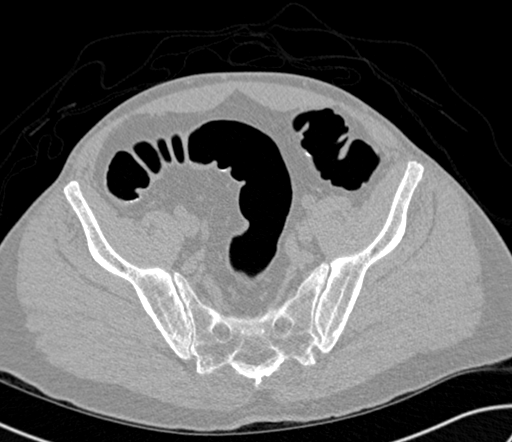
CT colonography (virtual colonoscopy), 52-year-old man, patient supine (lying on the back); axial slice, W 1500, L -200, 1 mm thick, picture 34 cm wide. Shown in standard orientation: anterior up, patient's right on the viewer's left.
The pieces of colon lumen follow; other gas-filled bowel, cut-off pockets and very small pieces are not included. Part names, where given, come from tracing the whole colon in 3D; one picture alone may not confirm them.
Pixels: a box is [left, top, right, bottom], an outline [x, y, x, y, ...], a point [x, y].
The slice lies about 8 cm below the iliac crests. 6 separate pieces of colon lumen.
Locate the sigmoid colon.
On the patient's right, [107, 152, 148, 199], 2.2 cm wide, no fluid; on the patient's right, outline [142, 142, 149, 144, 156, 152, 159, 162, 159, 168, 156, 172, 154, 172, 147, 165, 134, 149, 134, 147, 137, 144], 1.0 cm wide, no fluid; on the patient's right, [158, 140, 170, 160], 0.5 cm wide, gas only; on the patient's right, [172, 136, 183, 161], 0.6 cm wide, gas only; sigmoid colon near the rectum, near the midline, outline [212, 121, 235, 121, 266, 135, 275, 144, 288, 174, 291, 198, 275, 251, 255, 274, 234, 267, 230, 257, 233, 239, 250, 226, 239, 203, 246, 181, 235, 178, 230, 165, 219, 167, 216, 159, 203, 163, 190, 158, 190, 135], 3.3 cm wide, filled with gas; sigmoid colon near the descending colon, on the patient's left, outline [324, 109, 338, 115, 347, 128, 335, 142, 346, 139, 338, 150, 337, 160, 346, 157, 355, 140, 369, 146, 378, 158, 367, 180, 355, 189, 333, 184, 330, 178, 321, 176, 313, 156, 301, 143, 310, 122, 307, 120, 298, 130, 294, 127, 294, 120, 300, 114], 2.1 cm wide, gas-filled, no fluid.